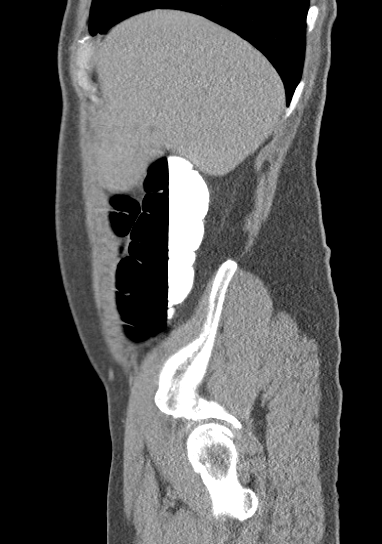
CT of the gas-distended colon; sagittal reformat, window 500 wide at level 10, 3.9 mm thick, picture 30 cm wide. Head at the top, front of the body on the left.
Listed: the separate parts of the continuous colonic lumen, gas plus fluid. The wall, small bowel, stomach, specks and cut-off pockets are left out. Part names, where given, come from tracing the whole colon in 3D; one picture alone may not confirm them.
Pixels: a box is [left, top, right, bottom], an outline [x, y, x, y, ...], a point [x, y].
Patient supine (lying on the back): fluid settles along the posterior wall.
The plane lies 10 cm right of the midline. The open lumen of the colon shows in one place.
| Part | Place | Width | Content |
| --- | --- | --- | --- |
| colonic loop | outline [169, 158, 187, 162, 207, 187, 209, 200, 202, 219, 203, 236, 193, 252, 193, 279, 187, 294, 171, 306, 171, 314, 161, 326, 136, 336, 127, 327, 142, 329, 127, 322, 120, 308, 118, 295, 133, 294, 118, 288, 118, 269, 126, 257, 140, 265, 144, 263, 130, 254, 132, 242, 142, 243, 132, 239, 131, 234, 139, 217, 152, 213, 143, 209, 146, 195, 165, 192, 163, 188, 146, 190, 150, 169] | 4.5 cm | fluid fills about 45%, tagged (830 HU), up to 35 mm deep, fluid at [165, 158, 209, 317] |